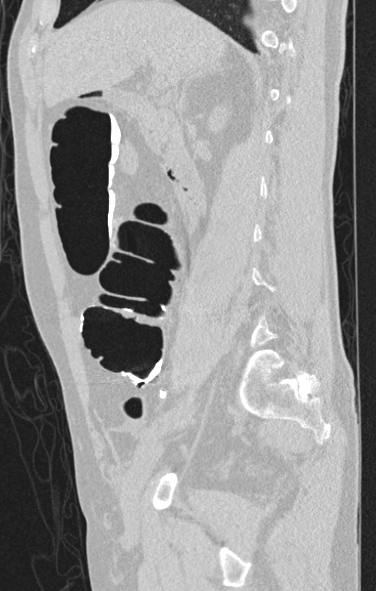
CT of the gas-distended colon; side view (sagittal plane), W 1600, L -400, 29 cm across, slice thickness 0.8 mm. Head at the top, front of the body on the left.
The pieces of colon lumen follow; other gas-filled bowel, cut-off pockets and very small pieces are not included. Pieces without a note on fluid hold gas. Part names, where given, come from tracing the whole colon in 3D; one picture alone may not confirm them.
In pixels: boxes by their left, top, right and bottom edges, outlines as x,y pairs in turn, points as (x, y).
The fluid lies against the posterior wall of the bowel, so the patient is supine (face up).
The plane lies 4 cm right of the midline. Colon lumen: 4 pieces.
Transverse colon running into the hepatic flexure at (l=50, t=107, r=120, b=274): 4.8 cm wide, 10% of it is fluid, tagged bright, near 1370 HU, up to 10 mm deep, fluid at (l=108, t=114, r=120, b=177) and (l=107, t=179, r=114, b=230). Cecum at (l=82, t=307, r=161, b=380): 3.9 cm wide, about 5% fluid, contrast-tagged, about 2950 HU, fluid at (l=144, t=358, r=161, b=380). Stretch from the ascending colon to the cecum at (l=100, t=221, r=178, b=315): 2.9 cm wide, gas, with bright residue at its wall. Ascending colon at (l=134, t=204, r=166, b=223): 1.4 cm wide.